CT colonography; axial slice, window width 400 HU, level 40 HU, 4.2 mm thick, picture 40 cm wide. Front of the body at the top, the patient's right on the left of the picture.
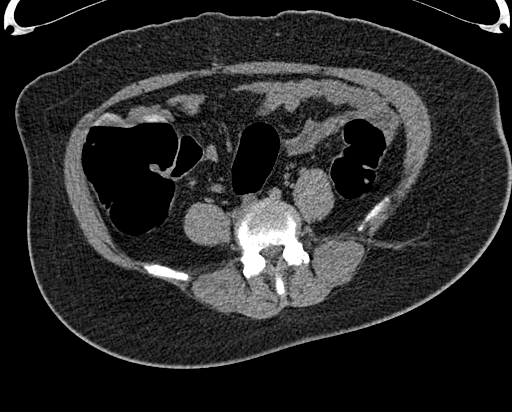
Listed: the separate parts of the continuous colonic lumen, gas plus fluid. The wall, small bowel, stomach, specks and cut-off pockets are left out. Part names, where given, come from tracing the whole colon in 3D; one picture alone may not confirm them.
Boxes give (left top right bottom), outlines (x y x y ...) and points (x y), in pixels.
The fluid lies against the front wall of the bowel, so the patient is prone (lying on the front).
Level: at the iliac crests. Colon lumen: 3 pieces.
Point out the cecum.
On the patient's right, (83 107 176 233), 4.5 cm wide, fluid fills about 15%, untagged (70 HU), up to 17 mm deep, fluid at (92 107 169 128).
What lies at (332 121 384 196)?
Descending colon near the sigmoid colon, 2.3 cm wide, filled with gas.
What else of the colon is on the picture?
Sigmoid colon, near the midline, (233 124 278 192), 2.9 cm wide, filled with gas.
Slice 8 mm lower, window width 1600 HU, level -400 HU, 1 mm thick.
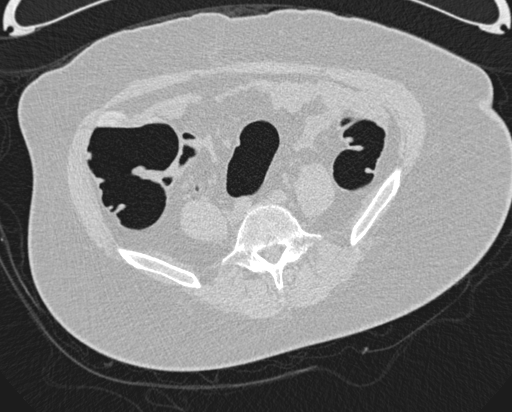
The open lumen of the colon shows in 3 places.
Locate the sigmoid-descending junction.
On the patient's left, outline (363 120 370 121 383 130 382 147 375 159 374 167 366 166 363 169 366 174 372 174 371 179 349 189 336 181 334 163 343 151 359 152 364 149 361 144 350 144 354 141 352 136 344 136 346 130), 2.3 cm wide, gas-filled, no fluid.
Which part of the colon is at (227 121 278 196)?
Sigmoid colon, 2.9 cm wide, gas only.
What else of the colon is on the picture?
Cecum, on the patient's right, (88 109 177 228), 4.4 cm wide, fluid fills about 10%, untagged (90 HU), up to 16 mm deep, fluid at (94 109 164 129).
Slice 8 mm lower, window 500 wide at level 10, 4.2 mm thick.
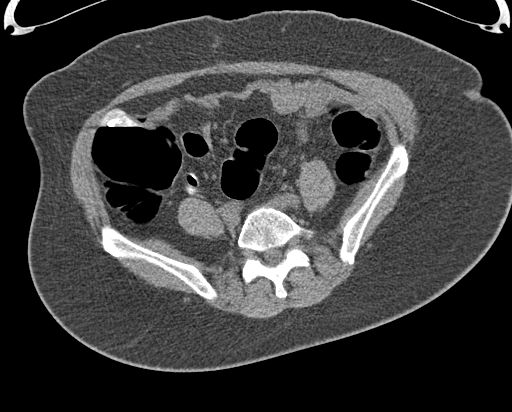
The open lumen of the colon shows in 8 places.
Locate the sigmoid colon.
Near the midline, (222 161 257 198), 2.5 cm wide, gas only; near the midline, outline (236 152 253 154 261 157 261 166 258 167 242 160 235 155), 0.8 cm wide, no fluid; near the midline, (237 119 276 151), 2.5 cm wide, no fluid.
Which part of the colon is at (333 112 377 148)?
Sigmoid-descending junction, 2.3 cm wide, gas only.
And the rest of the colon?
Cecum, on the patient's right, (93 114 179 187), 4.5 cm wide, fluid fills about 10%, tagged (210 HU), up to 12 mm deep, fluid at (100 114 144 129).
Cecum, on the patient's right, (108 187 147 205), 1.4 cm wide, filled with gas.
Cecum, on the patient's right, outline (157 197 159 198 159 200 156 207 148 217 141 218 131 214 138 207), 1.1 cm wide, filled with gas.
Sigmoid-descending junction, on the patient's left, (337 154 367 181), 2.0 cm wide, no fluid.